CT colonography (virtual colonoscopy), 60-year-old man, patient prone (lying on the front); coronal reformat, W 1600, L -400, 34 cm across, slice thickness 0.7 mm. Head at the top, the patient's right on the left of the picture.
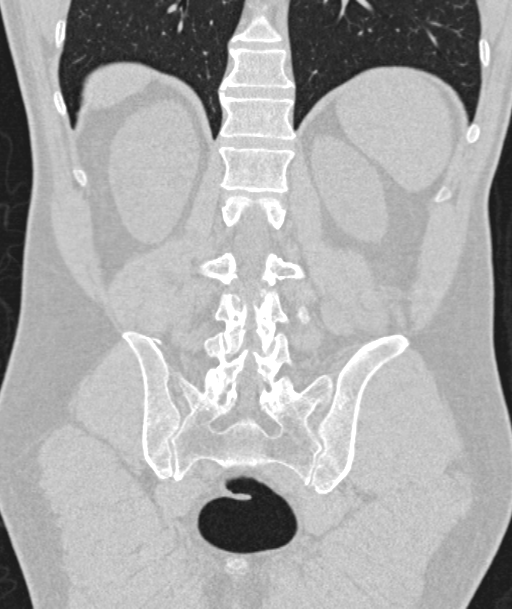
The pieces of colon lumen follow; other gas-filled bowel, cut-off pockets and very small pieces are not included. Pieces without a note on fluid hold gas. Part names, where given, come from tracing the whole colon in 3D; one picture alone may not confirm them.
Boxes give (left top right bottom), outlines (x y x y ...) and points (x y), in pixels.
Colon lumen: one piece.
1. Rectum, near the midline: (199 478 295 552); 3.5 cm wide.